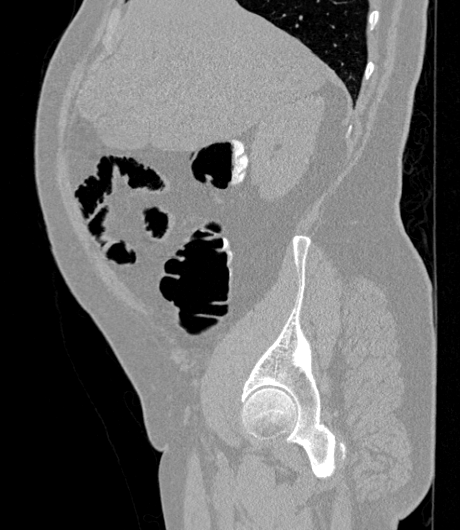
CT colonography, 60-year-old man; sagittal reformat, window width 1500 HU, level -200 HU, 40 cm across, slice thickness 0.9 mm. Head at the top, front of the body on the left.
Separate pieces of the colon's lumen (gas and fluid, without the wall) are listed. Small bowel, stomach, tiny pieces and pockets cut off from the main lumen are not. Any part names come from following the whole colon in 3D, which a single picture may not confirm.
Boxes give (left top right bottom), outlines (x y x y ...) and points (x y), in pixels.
The fluid lies against the posterior wall of the bowel, so the patient is supine.
The plane lies 9 cm right of the midline. Colon lumen: 3 pieces.
Ascending colon near the cecum at outline (197 231 210 234 199 238 202 240 225 238 231 258 225 262 228 272 226 299 208 303 226 305 226 312 222 315 195 313 194 317 216 321 199 332 189 332 181 324 180 307 163 295 160 283 164 277 181 277 166 272 165 264 170 259 179 262 186 259 177 251 183 251 185 245 196 238 193 235): 4.1 cm wide, under 5% fluid, tagged bright, near 370 HU, up to 9 mm deep, fluid at (222 239 231 260). Right colic (hepatic) flexure at (192 142 248 188): 3.4 cm wide, about 30% fluid, tagged (440 HU), up to 16 mm deep, fluid at (230 142 248 182). Ascending colon at (207 224 219 232): 0.6 cm wide, gas only.